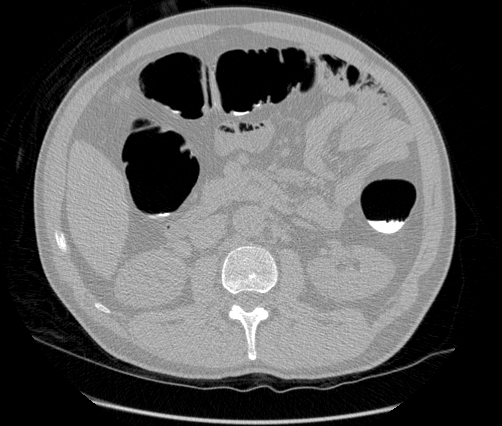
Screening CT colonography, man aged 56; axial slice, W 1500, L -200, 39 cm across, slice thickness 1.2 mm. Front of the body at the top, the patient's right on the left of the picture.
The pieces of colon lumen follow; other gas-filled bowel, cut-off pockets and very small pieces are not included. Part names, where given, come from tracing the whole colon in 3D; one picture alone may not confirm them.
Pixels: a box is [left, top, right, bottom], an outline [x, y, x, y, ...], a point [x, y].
Position: supine, as the fluid layers on the posterior side.
Height: about 8 cm above the iliac crests. Colon lumen: 4 pieces.
1. Ascending colon, on the patient's right: [122, 128, 198, 213]; 5.0 cm wide; gas-filled; some tagged residue lies along the wall.
2. Transverse colon near the hepatic flexure, on the patient's right: [140, 53, 203, 118]; 3.9 cm wide; gas only.
3. Transverse colon, near the midline: [216, 48, 313, 112]; 4.0 cm wide; gas-filled; some tagged residue lies along the wall.
4. Descending colon, on the patient's left: [361, 180, 415, 233]; 3.6 cm wide; fluid fills about 15%, contrast-tagged, about 1080 HU, up to 12 mm deep, fluid at [368, 218, 403, 233].